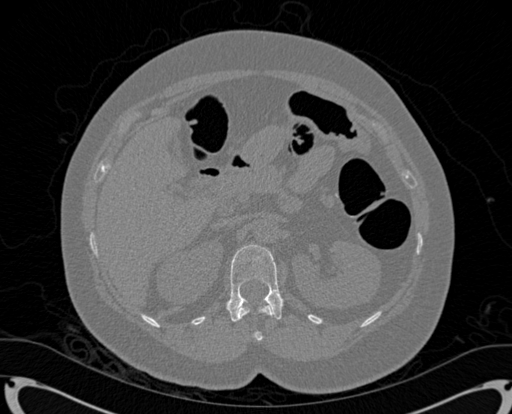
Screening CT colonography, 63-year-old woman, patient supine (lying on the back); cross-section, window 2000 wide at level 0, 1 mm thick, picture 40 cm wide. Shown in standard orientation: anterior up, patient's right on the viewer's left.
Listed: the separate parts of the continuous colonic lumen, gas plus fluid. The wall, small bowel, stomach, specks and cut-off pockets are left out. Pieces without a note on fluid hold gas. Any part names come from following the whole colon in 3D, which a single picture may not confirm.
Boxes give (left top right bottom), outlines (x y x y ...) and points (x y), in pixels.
Height: about 11 cm above the top of the iliac crests. The open lumen of the colon shows in 3 places.
Right colic (hepatic) flexure, on the patient's right, at (186 96 227 151): 2.4 cm wide. Left colic (splenic) flexure running into the transverse colon, on the patient's left, at (339 159 384 214): 3.2 cm wide. Left colic (splenic) flexure, on the patient's left, at (358 199 409 248): 3.3 cm wide.
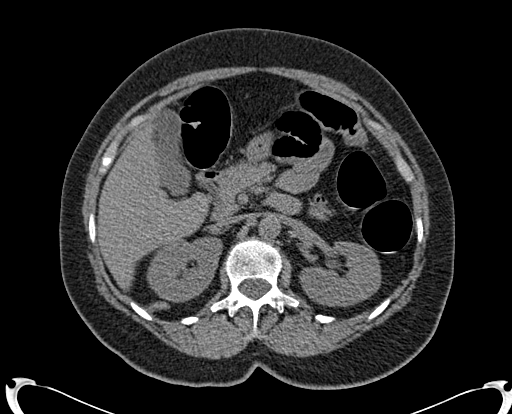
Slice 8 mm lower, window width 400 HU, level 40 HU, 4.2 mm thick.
Colon lumen: 3 pieces.
Right colic (hepatic) flexure, on the patient's right, at (181 88 229 167): 2.6 cm wide. Left colic (splenic) flexure running into the transverse colon, on the patient's left, at (338 153 384 206): 3.3 cm wide. Descending colon near the left colic (splenic) flexure, on the patient's left, at (363 202 410 250): 3.4 cm wide.
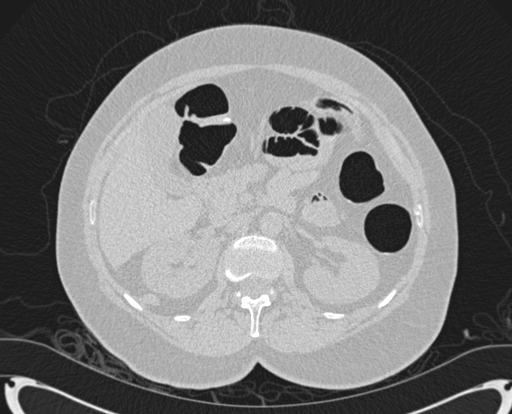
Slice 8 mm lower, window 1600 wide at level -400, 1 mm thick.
4 separate pieces of colon lumen.
Right colic (hepatic) flexure, on the patient's right, at (175 84 227 116): 2.4 cm wide. Right colic (hepatic) flexure running into the ascending colon, on the patient's right, at outline (185 121 194 123 200 128 230 124 235 127 234 135 223 146 213 163 196 161 205 170 201 174 192 173 180 160 180 153 184 146 180 143 179 136): 2.7 cm wide. Left colic (splenic) flexure running into the transverse colon, on the patient's left, at (340 152 383 201): 3.1 cm wide. Descending colon near the left colic (splenic) flexure, on the patient's left, at (365 204 410 251): 3.5 cm wide.